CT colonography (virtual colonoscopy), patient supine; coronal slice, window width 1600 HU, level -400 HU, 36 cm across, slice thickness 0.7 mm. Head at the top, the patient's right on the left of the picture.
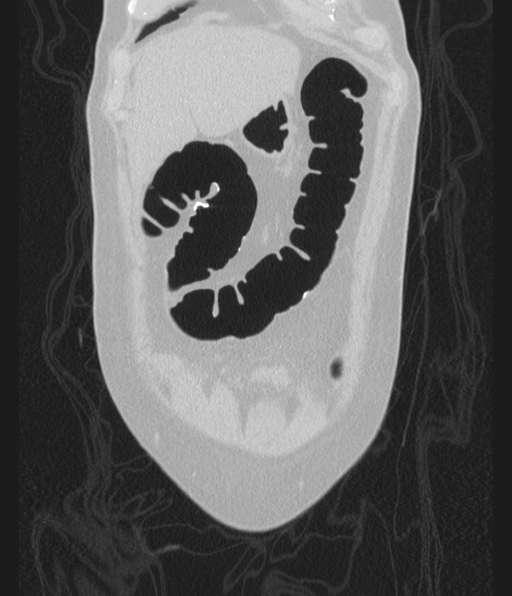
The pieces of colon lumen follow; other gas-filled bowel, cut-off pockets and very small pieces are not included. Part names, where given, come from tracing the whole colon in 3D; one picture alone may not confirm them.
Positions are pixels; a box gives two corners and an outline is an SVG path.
Colon lumen: 3 pieces.
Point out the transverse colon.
Transverse colon running into the hepatic flexure, on the patient's right, outline M192 142L221 144L232 150L246 168L256 201L249 228L223 266H208L206 278L173 288L168 266L176 255V247L184 233L194 231L190 220L196 210L212 206L207 200L220 191L219 183L212 181L204 196L199 189L194 190L193 198L182 191L183 207L159 195L162 203L178 215L172 225L160 223L144 204L146 193L154 188V177L167 158Z, 3.4 cm wide, gas-filled; some tagged residue lies along the wall; across the midline, outline M328 58L345 61L366 84L360 96L347 87L339 90L362 110V150L358 173L348 179L354 186L328 262L313 286L261 330L244 337L190 335L171 313L187 293L212 290L215 318L219 291L230 285L243 305L238 283H246L247 273L265 257L275 255L281 262L280 250L287 247L311 259L291 241L293 230L306 228L295 222L294 209L307 195L301 190L305 177L322 173L309 166L313 150L328 144L312 140L309 124L316 117L306 114L301 91L306 77Z, 3.7 cm wide, no fluid.
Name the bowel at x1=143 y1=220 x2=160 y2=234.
Ascending colon near the cecum, 0.7 cm wide, gas only.